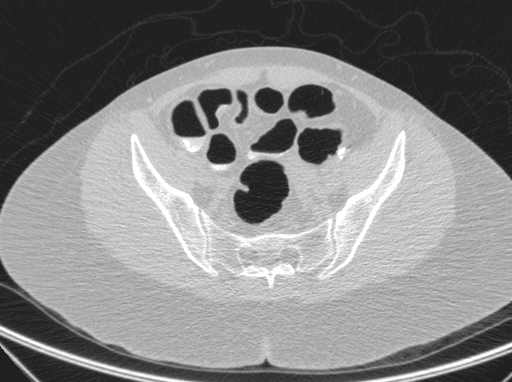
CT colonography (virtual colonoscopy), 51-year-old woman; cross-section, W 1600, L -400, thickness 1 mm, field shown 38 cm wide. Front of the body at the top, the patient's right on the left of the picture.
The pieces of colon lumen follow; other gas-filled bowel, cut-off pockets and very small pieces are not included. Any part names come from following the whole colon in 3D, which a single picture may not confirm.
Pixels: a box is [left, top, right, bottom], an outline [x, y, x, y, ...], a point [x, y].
Position: supine (face up), as the fluid layers on the back side.
Height: about 7 cm below the iliac crests. The open lumen of the colon shows in 4 places.
Cecum, on the patient's right, at [173, 101, 204, 152]: 2.0 cm wide, fluid fills about 30%, tagged (260 HU), up to 14 mm deep, fluid at [176, 134, 203, 152]. Sigmoid colon near the rectum, near the midline, at [234, 161, 288, 222]: 2.8 cm wide, gas only. Sigmoid colon, on the patient's left, at [289, 85, 333, 116]: 2.1 cm wide, no fluid. Sigmoid colon, on the patient's left, at [298, 129, 340, 162]: 2.3 cm wide, gas only.